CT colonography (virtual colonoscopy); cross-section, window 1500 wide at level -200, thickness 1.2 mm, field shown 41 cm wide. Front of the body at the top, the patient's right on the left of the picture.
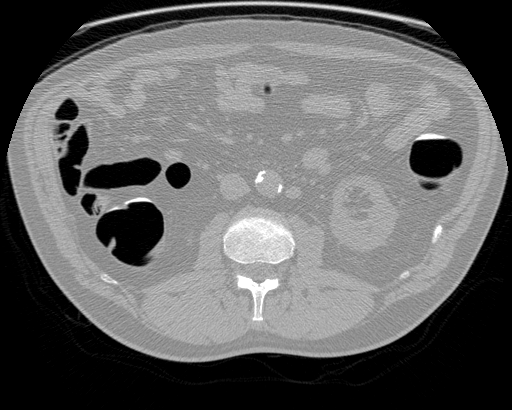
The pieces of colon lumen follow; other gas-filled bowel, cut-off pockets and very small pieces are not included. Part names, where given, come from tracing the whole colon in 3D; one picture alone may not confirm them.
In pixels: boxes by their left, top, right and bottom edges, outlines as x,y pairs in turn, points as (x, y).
Position: prone (lying on the front), as the fluid layers on the anterior side.
Height: about 9 cm above the iliac crests. Colon lumen: 2 pieces.
1. Ascending colon, on the patient's right: (l=97, t=198, r=162, b=265); 3.7 cm wide; under 5% fluid, tagged (680 HU), up to 6 mm deep, fluid at (l=127, t=198, r=149, b=204).
2. Descending colon, on the patient's left: (l=410, t=134, r=461, b=176); 3.4 cm wide; about 10% fluid, contrast-tagged, about 640 HU, up to 6 mm deep, fluid at (l=417, t=134, r=446, b=141).